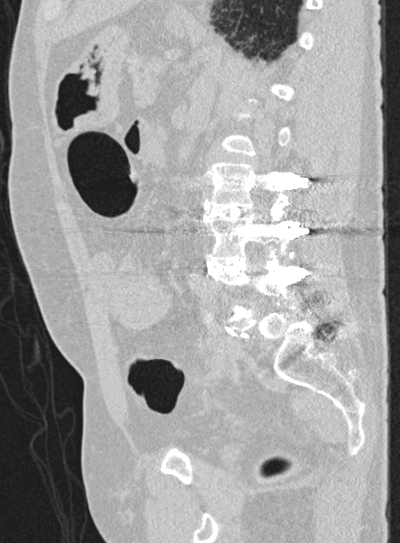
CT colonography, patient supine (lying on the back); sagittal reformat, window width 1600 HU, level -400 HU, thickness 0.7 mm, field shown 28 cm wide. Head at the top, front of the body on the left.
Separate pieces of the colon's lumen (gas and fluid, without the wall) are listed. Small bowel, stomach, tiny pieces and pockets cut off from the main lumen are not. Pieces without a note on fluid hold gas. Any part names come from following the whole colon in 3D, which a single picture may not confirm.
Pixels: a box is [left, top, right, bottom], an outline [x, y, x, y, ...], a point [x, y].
The plane lies 3 cm left of the midline. The open lumen of the colon shows in 3 places.
1. Transverse colon: [68, 132, 136, 216]; 4.1 cm wide.
2. Sigmoid colon: [128, 359, 183, 412]; 2.9 cm wide.
3. Rectum: [263, 460, 285, 475]; 0.9 cm wide.